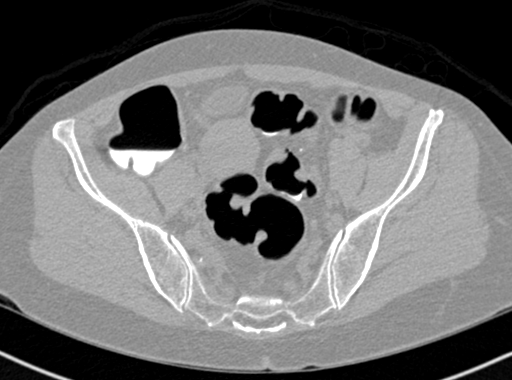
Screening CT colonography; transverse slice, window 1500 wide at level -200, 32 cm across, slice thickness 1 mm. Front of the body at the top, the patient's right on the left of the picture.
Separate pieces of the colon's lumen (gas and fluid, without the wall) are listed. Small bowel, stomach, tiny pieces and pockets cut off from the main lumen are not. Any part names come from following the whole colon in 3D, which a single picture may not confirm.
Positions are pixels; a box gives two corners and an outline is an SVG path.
Position: supine (face up), as the fluid layers on the posterior side.
Level: about 7 cm below the top of the iliac crests. 5 separate pieces of colon lumen.
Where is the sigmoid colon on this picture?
Near the midline, outline M243 175L252 177L256 187L246 195L232 192L228 201L232 210L240 209L246 217L255 200L272 195L292 204L300 213L302 233L293 246L278 257L261 254L259 246L268 238L264 229L259 228L251 242L242 243L233 236L227 239L220 236L215 229V220L207 214L208 195L221 193L225 181Z, 2.4 cm wide, gas-filled, no fluid; near the midline, x1=252 y1=92 x2=315 y2=132, 2.0 cm wide, gas only; near the midline, outline M289 153H291L298 163V167L293 171L292 175L299 182L306 183L309 181L313 185L315 191L311 195H308V189L305 186L299 192L291 193L285 189L274 187L272 182L267 180V169L273 164H282L288 157Z, 1.5 cm wide, gas-filled, no fluid.
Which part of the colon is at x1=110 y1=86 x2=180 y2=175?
Cecum, 3.5 cm wide, 25% of it is fluid, tagged (920 HU), up to 18 mm deep, fluid at x1=110 y1=147 x2=176 y2=175.
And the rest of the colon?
Sigmoid-descending junction, on the patient's left, x1=352 y1=96 x2=374 y2=118, 1.0 cm wide, gas only.
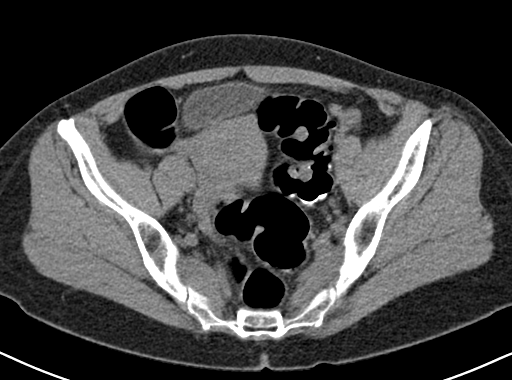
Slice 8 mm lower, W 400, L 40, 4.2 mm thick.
The open lumen of the colon shows in 6 places.
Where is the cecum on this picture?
On the patient's right, x1=127 y1=88 x2=175 y2=136, 2.4 cm wide, gas only; on the patient's right, x1=149 y1=131 x2=170 y2=144, 0.6 cm wide, gas only.
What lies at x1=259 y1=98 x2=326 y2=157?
Sigmoid colon, 1.5 cm wide, filled with gas.
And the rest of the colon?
Sigmoid colon, near the midline, outline M274 195L297 208L307 222V230L300 239L302 254L295 264L282 266L271 263L257 252L255 241L266 231L263 223L256 221L250 234L244 236L231 229L223 231L217 224L218 216L231 205L240 202L237 213L243 215L256 200Z, 2.5 cm wide, no fluid.
Rectosigmoid region, near the midline, x1=244 y1=272 x2=281 y2=304, 1.9 cm wide, gas-filled, no fluid.
Sigmoid colon, on the patient's left, outline M317 156L320 159H327L323 163V172L330 178V184L325 191H321L313 198H306L302 197L296 189L286 192L281 188V184L277 179L278 174H284L291 181H298L302 185L308 184L314 177L315 169L313 167L318 162Z, 1.1 cm wide, gas, with bright residue at its wall.
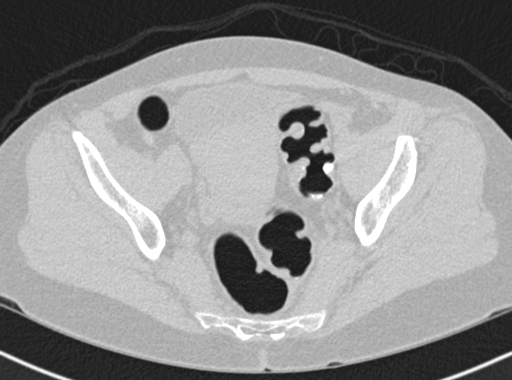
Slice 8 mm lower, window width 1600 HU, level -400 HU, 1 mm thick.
Colon lumen: 4 pieces.
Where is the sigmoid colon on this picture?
Near the midline, outline M284 213L300 218L302 227L295 230L294 235L300 240L306 238L310 244L309 261L303 271L297 275L291 274L286 266L275 265L272 261L273 249L266 247L260 241V231L264 225Z, 2.0 cm wide, gas only; on the patient's left, outline M309 107L319 115L310 120L307 125L312 128L323 125L325 136L313 142L308 150L313 155L322 151L324 155L331 154L333 158L331 161H324L321 166L323 173L331 182L330 186L324 191L310 190L305 194L301 190V180L307 175L310 158L301 155L289 161L288 152L281 146L287 137L297 141L302 138L305 134V126L301 121L295 120L283 130L280 128V121L292 110Z, 1.3 cm wide, gas-filled; some tagged residue lies along the wall.
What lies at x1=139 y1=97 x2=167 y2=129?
Cecum, 1.7 cm wide, no fluid.
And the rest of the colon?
Rectum near the sigmoid colon, near the midline, outline M227 235L240 239L247 247L255 262L256 274L266 271L284 282L286 295L279 308L268 312H251L229 292L221 280L215 258L217 241Z, 2.4 cm wide, no fluid.